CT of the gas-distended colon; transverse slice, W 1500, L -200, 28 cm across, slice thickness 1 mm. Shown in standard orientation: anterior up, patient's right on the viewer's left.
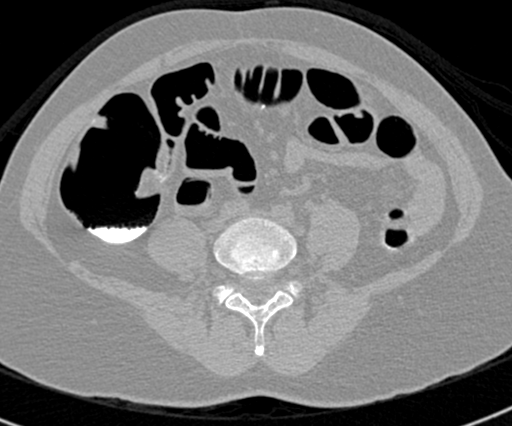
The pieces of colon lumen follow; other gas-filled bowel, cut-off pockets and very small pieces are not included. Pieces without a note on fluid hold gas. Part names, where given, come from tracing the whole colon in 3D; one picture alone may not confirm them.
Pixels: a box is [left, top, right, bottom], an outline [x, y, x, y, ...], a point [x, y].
Patient supine (lying on the back): fluid settles along the posterior wall.
Height: at the top of the iliac crests. The open lumen of the colon shows in 4 places.
Cecum, on the patient's right, at outline [120, 94, 138, 96, 159, 133, 154, 167, 147, 165, 141, 170, 134, 197, 159, 196, 144, 230, 128, 241, 114, 243, 83, 224, 79, 215, 65, 205, 60, 188, 65, 170, 69, 167, 74, 172, 77, 168, 81, 142, 87, 132, 91, 128, 109, 128, 108, 118, 99, 112]: 3.6 cm wide, fluid fills about 10%, tagged (1100 HU), up to 10 mm deep, fluid at [88, 225, 145, 243]. Transverse colon, near the midline, at outline [257, 67, 261, 67, 261, 74, 257, 86, 257, 93, 259, 95, 262, 93, 267, 72, 275, 71, 277, 74, 272, 90, 272, 101, 269, 103, 266, 103, 259, 98, 255, 101, 252, 100, 246, 97, 244, 94, 244, 86, 247, 74, 248, 79, 251, 80, 253, 78, 254, 70]: 0.7 cm wide. Transverse colon, near the midline, at [277, 70, 301, 100]: 1.1 cm wide. Descending colon, on the patient's left, at [386, 230, 406, 246]: 0.8 cm wide.
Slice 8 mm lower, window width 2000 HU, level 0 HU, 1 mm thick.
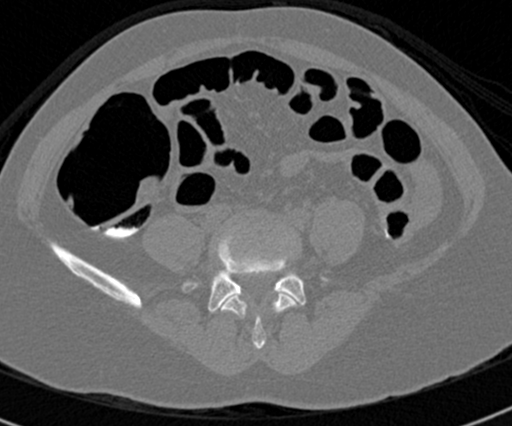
5 separate pieces of colon lumen.
Cecum, on the patient's right, at outline [121, 93, 140, 95, 166, 129, 168, 164, 162, 176, 149, 174, 138, 181, 129, 207, 91, 225, 74, 211, 73, 195, 69, 193, 65, 199, 62, 196, 58, 175, 100, 107]: 4.2 cm wide. Cecum, on the patient's right, at outline [146, 206, 149, 207, 148, 214, 141, 223, 139, 221, 135, 225, 137, 229, 136, 231, 121, 239, 114, 238, 114, 228, 116, 226, 117, 228, 119, 226, 119, 223, 122, 223, 123, 220, 126, 220]: 0.9 cm wide, fluid fills about 50%, contrast-tagged, about 1000 HU, up to 8 mm deep, fluid at [114, 225, 137, 239]. Junction of the sigmoid and descending colon, on the patient's left, at [352, 155, 380, 180]: 1.2 cm wide. Junction of the sigmoid and descending colon, on the patient's left, at [374, 171, 402, 201]: 1.4 cm wide. Descending colon near the sigmoid colon, on the patient's left, at [387, 212, 407, 236]: 0.9 cm wide.
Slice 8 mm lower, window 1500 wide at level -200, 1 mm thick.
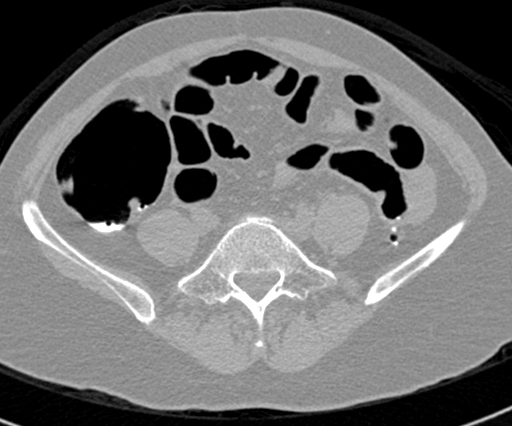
2 separate pieces of colon lumen.
Cecum, on the patient's right, at [57, 100, 170, 224]: 4.8 cm wide, gas-filled; some tagged residue lies along the wall. Junction of the sigmoid and descending colon, on the patient's left, at outline [351, 151, 370, 152, 391, 166, 398, 174, 405, 206, 399, 214, 389, 217, 384, 212, 382, 205, 387, 195, 385, 189, 372, 190, 361, 181, 331, 166, 330, 160, 334, 154]: 1.7 cm wide.